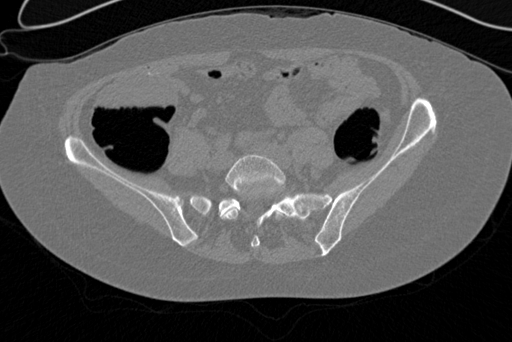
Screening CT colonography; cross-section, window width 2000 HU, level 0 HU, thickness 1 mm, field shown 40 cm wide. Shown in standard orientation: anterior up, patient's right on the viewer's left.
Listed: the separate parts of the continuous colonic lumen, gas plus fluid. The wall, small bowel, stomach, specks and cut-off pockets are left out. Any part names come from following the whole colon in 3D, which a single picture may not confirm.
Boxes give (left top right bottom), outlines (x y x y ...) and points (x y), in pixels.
The fluid lies against the anterior wall of the bowel, so the patient is prone.
Height: about 3 cm below the iliac crests. The open lumen of the colon shows in 2 places.
Cecum near the ascending colon, on the patient's right, at (92 79 174 171): 4.5 cm wide, about 30% fluid, not tagged, about 30 HU, up to 24 mm deep, fluid at (96 79 172 109). Sigmoid-descending junction, on the patient's left, at (334 108 378 160): 2.8 cm wide, gas only.